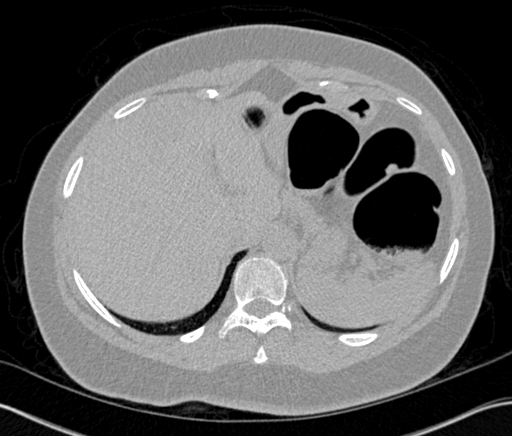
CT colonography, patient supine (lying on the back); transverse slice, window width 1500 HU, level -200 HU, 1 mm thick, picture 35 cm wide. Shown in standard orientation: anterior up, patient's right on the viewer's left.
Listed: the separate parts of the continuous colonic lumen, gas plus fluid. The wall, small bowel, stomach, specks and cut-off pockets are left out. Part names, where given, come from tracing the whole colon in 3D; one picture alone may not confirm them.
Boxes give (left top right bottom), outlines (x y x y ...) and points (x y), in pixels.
The slice lies about 18 cm above the iliac crests. The open lumen of the colon shows in 3 places.
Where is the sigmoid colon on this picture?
On the patient's left, outline (392 128 403 130 410 136 413 142 411 164 399 167 397 163 390 162 384 168 385 174 382 177 362 191 349 193 345 188 346 174 363 146 375 134), 2.3 cm wide, gas-filled, no fluid.
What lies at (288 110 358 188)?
Transverse colon near the splenic flexure, 4.4 cm wide, gas only.
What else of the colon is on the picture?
Descending colon near the splenic flexure, on the patient's left, (353 173 440 271), 5.2 cm wide, almost all gas.